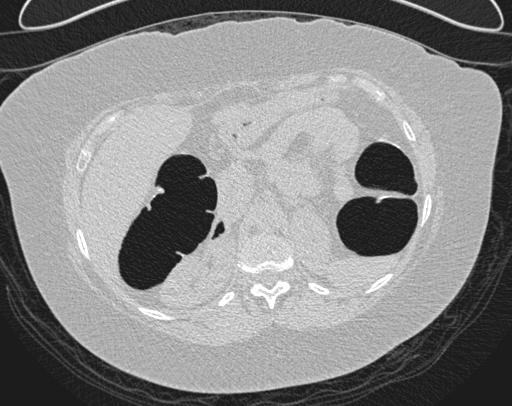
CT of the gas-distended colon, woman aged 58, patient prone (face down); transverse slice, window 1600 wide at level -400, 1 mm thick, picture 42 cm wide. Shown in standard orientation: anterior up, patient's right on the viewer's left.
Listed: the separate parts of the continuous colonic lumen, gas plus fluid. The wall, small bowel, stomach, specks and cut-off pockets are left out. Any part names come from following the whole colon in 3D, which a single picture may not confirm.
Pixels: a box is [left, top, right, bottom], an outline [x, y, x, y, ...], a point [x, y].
The slice lies about 14 cm above the top of the iliac crests. Colon lumen: 3 pieces.
1. Loop of colon, on the patient's right: outline [182, 154, 203, 165, 205, 172, 197, 176, 200, 180, 207, 177, 214, 182, 215, 206, 204, 210, 213, 215, 209, 230, 190, 252, 174, 251, 181, 257, 161, 282, 143, 289, 131, 286, 120, 272, 119, 254, 124, 238, 141, 211, 145, 207, 150, 211, 153, 199, 165, 192, 156, 185, 162, 165]; 4.7 cm wide; gas-filled, no fluid.
2. Loop of colon, on the patient's left: [337, 197, 417, 255]; 4.3 cm wide; gas only.
3. Loop of colon, on the patient's left: [355, 139, 416, 194]; 3.7 cm wide; under 5% fluid, up to 4 mm deep, fluid at [378, 139, 389, 143].